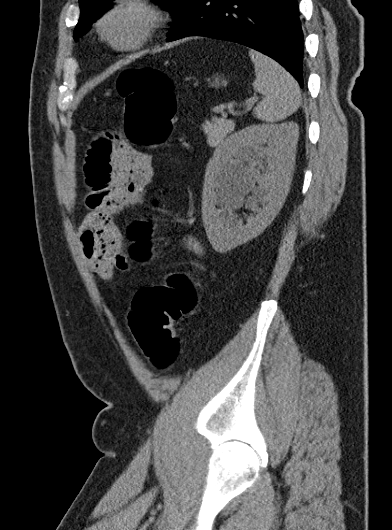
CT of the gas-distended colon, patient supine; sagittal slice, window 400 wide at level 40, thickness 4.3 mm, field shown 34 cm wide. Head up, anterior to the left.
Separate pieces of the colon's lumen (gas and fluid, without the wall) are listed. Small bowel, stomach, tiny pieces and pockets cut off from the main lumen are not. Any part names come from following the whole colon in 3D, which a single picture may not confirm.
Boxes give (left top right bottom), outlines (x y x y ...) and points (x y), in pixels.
The plane lies 9 cm left of the midline. The open lumen of the colon shows in 4 places.
| Part | Place | Width | Content |
| --- | --- | --- | --- |
| descending colon running into the left colic (splenic) flexure | (118 70 175 143) | 3.4 cm | filled with gas |
| sigmoid-descending junction | outline (176 276 184 279 192 301 185 310 179 307 176 317 166 308 161 310 167 321 161 324 161 329 168 331 169 337 177 344 170 360 158 363 135 336 129 323 129 314 135 311 133 301 141 290 158 287 181 293 179 286 170 283 170 279) | 2.7 cm | filled with gas |
| descending colon | (130 224 147 238) | 1.1 cm | no fluid |
| descending colon | (134 243 146 256) | 1.0 cm | gas-filled, no fluid |